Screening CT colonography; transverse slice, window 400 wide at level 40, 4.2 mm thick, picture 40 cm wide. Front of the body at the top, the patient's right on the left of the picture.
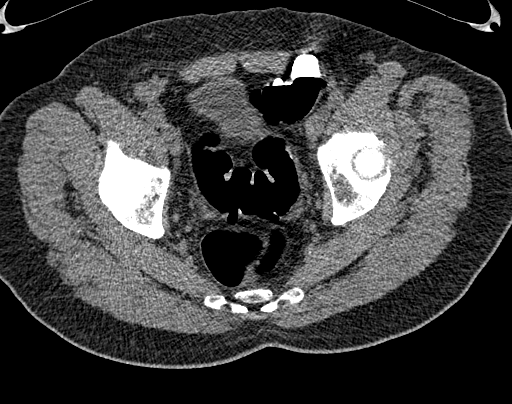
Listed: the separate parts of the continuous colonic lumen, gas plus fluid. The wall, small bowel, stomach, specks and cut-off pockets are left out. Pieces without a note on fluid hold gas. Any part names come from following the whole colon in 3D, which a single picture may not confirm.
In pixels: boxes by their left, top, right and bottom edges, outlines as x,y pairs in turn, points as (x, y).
The fluid lies against the anterior wall of the bowel, so the patient is prone.
Level: about 13 cm below the top of the iliac crests. 3 separate pieces of colon lumen.
1. Sigmoid colon, across the midline: outline (274,140,291,161,297,187,294,199,281,214,275,209,271,211,275,220,257,210,246,211,237,206,232,221,229,209,215,205,203,191,195,168,195,154,223,153,230,162,230,167,221,175,226,183,236,169,242,168,250,173,251,187,255,185,257,172,272,185,275,177,267,165,258,164,254,152,260,144); 2.3 cm wide; gas, with bright residue at its wall.
2. Upper rectum or lowest sigmoid colon, near the midline: (l=203, t=233, r=252, b=285); 2.9 cm wide.
3. Sigmoid colon, on the patient's left: outline (302,55,311,55,317,60,320,75,317,93,309,109,302,116,293,120,279,117,276,122,269,121,265,110,258,107,252,97,258,93,261,99,264,89,276,79,293,84,293,64,296,58); 2.9 cm wide; about 30% fluid, contrast-tagged, about 1800 HU, up to 23 mm deep, fluid at (l=292, t=55, r=320, b=83) and (l=270, t=79, r=293, b=86).